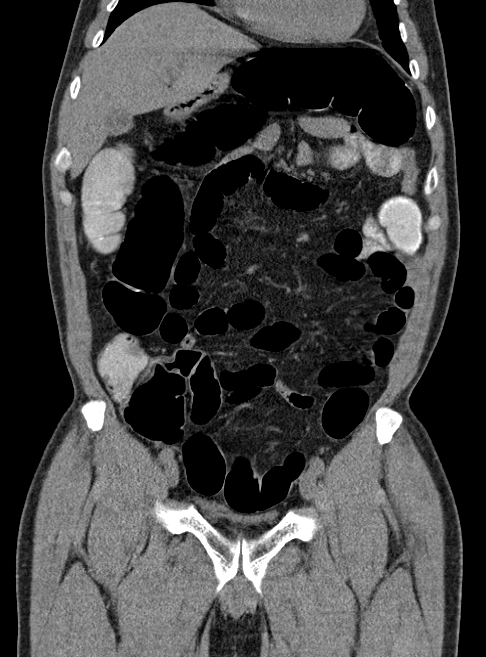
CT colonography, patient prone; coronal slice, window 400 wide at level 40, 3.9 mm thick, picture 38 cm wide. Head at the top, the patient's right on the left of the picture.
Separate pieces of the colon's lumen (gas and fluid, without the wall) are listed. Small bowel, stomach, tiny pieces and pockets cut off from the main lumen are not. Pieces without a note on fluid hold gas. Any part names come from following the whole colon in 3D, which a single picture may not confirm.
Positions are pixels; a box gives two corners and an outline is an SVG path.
Colon lumen: 10 pieces.
1. Loop of colon, on the patient's right: x1=81 y1=146 x2=134 y2=252; 3.6 cm wide; fluid-filled, almost no gas, about 120 HU.
2. Loop of colon, on the patient's right: outline M110 282H115L132 293L158 300L163 305L159 320L152 330L146 333H133L118 323L104 299L105 287Z; 3.0 cm wide.
3. Loop of colon, on the patient's right: x1=114 y1=179 x2=181 y2=289; 4.0 cm wide.
4. Loop of colon, on the patient's right: outline M227 108L258 114L259 123L243 139L232 145L220 146L214 142L211 153L203 158L190 159L167 155L170 145H177L180 138L188 136L191 126L199 124L203 115Z; 2.8 cm wide.
5. Loop of colon, on the patient's right: x1=184 y1=436 x2=224 y2=493; 2.8 cm wide.
6. Loop of colon, near the midline: x1=225 y1=468 x2=257 y2=511; 2.5 cm wide.
7. Loop of colon, on the patient's left: outline M343 49L372 53L403 83L414 108L413 125L406 139L390 144L374 138L359 121L364 105L355 114H348L333 105V93L323 106L296 104L287 94L284 105L266 107L233 83L236 72L245 63L259 58L302 50L329 53Z; 4.2 cm wide.
8. Loop of colon, near the midline: outline M294 455L301 459L302 465L296 476L290 479L284 496L273 504L261 509L260 499L262 496L264 477L274 468H285L288 459Z; 2.0 cm wide.
9. Loop of colon, on the patient's left: x1=323 y1=389 x2=367 y2=437; 2.9 cm wide.
10. Loop of colon, on the patient's left: x1=377 y1=198 x2=422 y2=252; 2.8 cm wide; fluid-filled, almost no gas, near 160 HU.